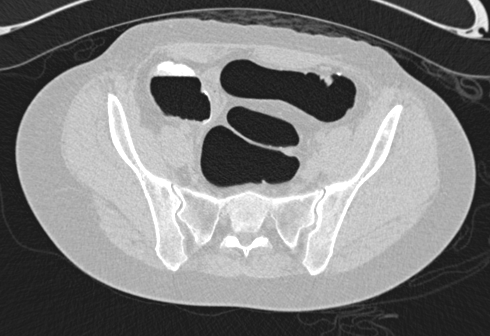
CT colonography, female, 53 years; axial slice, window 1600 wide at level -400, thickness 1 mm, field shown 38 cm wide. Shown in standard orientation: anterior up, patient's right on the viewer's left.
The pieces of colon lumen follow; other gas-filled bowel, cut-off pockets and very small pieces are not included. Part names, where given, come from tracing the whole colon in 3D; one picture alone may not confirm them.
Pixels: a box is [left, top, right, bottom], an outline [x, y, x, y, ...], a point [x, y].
The fluid lies against the front wall of the bowel, so the patient is prone.
Height: about 6 cm below the top of the iliac crests. The open lumen of the colon shows in 4 places.
| Part | Side | Place | Width | Content |
| --- | --- | --- | --- | --- |
| cecum | on the patient's right | [151, 62, 209, 120] | 3.7 cm | about 20% fluid, tagged bright, near 650 HU, up to 13 mm deep, fluid at [152, 62, 196, 78] |
| sigmoid colon near the rectum | across the midline | [201, 126, 298, 185] | 3.9 cm | filled with gas |
| sigmoid colon | on the patient's left | outline [236, 60, 247, 60, 276, 71, 312, 73, 327, 87, 334, 81, 333, 75, 344, 77, 355, 89, 352, 105, 339, 118, 325, 121, 286, 100, 231, 94, 220, 79, 223, 69] | 2.9 cm | filled with gas |
| sigmoid colon | near the midline | outline [235, 107, 242, 107, 290, 124, 297, 135, 297, 143, 273, 145, 245, 136, 227, 119, 229, 111] | 2.2 cm | no fluid |
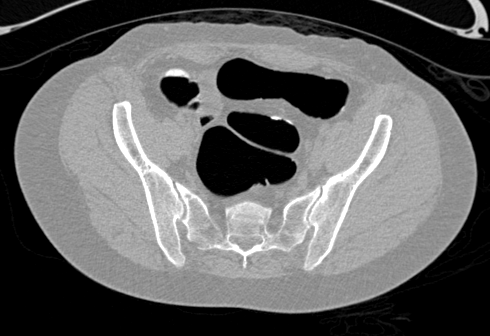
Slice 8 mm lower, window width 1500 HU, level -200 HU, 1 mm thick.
Colon lumen: 4 pieces.
| Part | Side | Place | Width | Content |
| --- | --- | --- | --- | --- |
| cecum | on the patient's right | [161, 71, 198, 105] | 2.1 cm | about 15% fluid, tagged (560 HU), up to 6 mm deep, fluid at [165, 71, 186, 78] |
| sigmoid colon near the rectum | across the midline | outline [217, 126, 229, 130, 250, 146, 289, 158, 295, 171, 280, 182, 271, 183, 265, 177, 265, 184, 254, 182, 233, 194, 213, 192, 198, 173, 197, 158, 205, 132] | 4.5 cm | filled with gas |
| sigmoid colon | on the patient's left | outline [238, 58, 273, 71, 341, 81, 347, 87, 344, 103, 333, 115, 322, 118, 305, 113, 283, 97, 229, 97, 219, 89, 217, 77, 225, 63] | 3.1 cm | no fluid |
| sigmoid colon | near the midline | outline [233, 112, 266, 116, 271, 120, 282, 120, 293, 126, 298, 136, 296, 147, 292, 151, 283, 151, 247, 138, 228, 123, 228, 116] | 2.2 cm | gas, with bright residue at its wall |
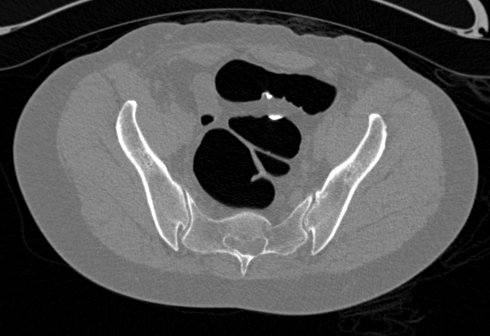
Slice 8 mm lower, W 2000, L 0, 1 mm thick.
4 separate pieces of colon lumen.
| Part | Side | Place | Width | Content |
| --- | --- | --- | --- | --- |
| rectosigmoid region | near the midline | outline [214, 129, 227, 131, 248, 149, 257, 171, 249, 181, 262, 178, 273, 187, 272, 199, 266, 206, 229, 205, 203, 188, 194, 171, 194, 157, 206, 133] | 4.5 cm | gas-filled, no fluid |
| sigmoid colon | near the midline | outline [234, 60, 275, 74, 312, 77, 332, 86, 334, 96, 325, 109, 311, 114, 284, 95, 274, 96, 267, 89, 257, 99, 230, 100, 217, 90, 216, 76, 222, 67] | 3.1 cm | gas-filled; some tagged residue lies along the wall |
| sigmoid colon | near the midline | outline [249, 116, 253, 118, 267, 116, 268, 120, 272, 122, 285, 118, 291, 122, 300, 136, 297, 152, 291, 157, 286, 157, 266, 150, 246, 139, 229, 125, 231, 118] | 2.6 cm | gas, with bright residue at its wall |
| sigmoid colon | near the midline | outline [256, 151, 286, 164, 288, 166, 287, 171, 281, 174, 273, 174, 269, 172, 266, 170, 258, 157] | 1.1 cm | gas only |